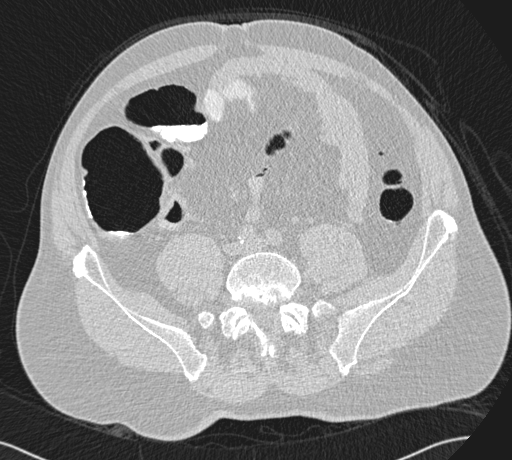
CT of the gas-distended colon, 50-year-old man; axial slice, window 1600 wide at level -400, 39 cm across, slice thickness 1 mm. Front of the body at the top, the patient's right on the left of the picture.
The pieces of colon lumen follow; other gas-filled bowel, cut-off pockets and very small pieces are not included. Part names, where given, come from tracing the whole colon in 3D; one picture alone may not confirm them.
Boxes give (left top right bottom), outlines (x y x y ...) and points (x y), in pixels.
Position: supine (lying on the back), as the fluid layers on the posterior side.
The slice lies about 3 cm below the top of the iliac crests. The open lumen of the colon shows in 6 places.
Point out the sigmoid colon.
Near the midline, (267 136 283 153), 0.8 cm wide, filled with gas; on the patient's left, (380 189 412 220), 2.1 cm wide, gas only; on the patient's left, (383 170 400 183), 0.9 cm wide, gas only.
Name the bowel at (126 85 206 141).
Transverse colon, 3.6 cm wide, about 25% fluid, tagged bright, near 1130 HU, up to 15 mm deep, fluid at (150 122 206 141).
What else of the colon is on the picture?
Ascending colon near the cecum, on the patient's right, (82 127 162 236), 5.6 cm wide, under 5% fluid, tagged (630 HU), up to 5 mm deep, fluid at (104 230 131 236).
Cecum, on the patient's right, (163 149 182 175), 1.3 cm wide, gas only.
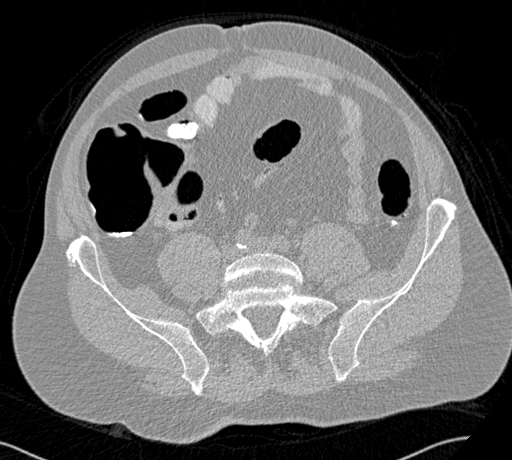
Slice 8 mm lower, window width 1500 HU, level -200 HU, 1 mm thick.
Colon lumen: 6 pieces.
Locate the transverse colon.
On the patient's right, (140 91 186 120), 1.8 cm wide, gas-filled, no fluid; on the patient's right, (177 120 193 139), 1.3 cm wide, fluid-filled, almost no gas, tagged (1170 HU).
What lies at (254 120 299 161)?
Sigmoid colon, 2.3 cm wide, filled with gas.
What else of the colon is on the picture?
Stretch from the ascending colon to the cecum, on the patient's right, outline (122 124 133 126 144 139 176 146 183 159 163 186 144 155 142 173 152 196 147 216 131 234 115 236 108 234 96 219 97 211 89 197 87 160 97 133 110 128 115 137 123 137 127 132 120 127), 4.4 cm wide, a little fluid, contrast-tagged, about 1260 HU, up to 5 mm deep, fluid at (109 231 131 236).
Cecum, on the patient's right, (178 172 202 203), 1.8 cm wide, no fluid.
Sigmoid colon, on the patient's left, (378 160 409 215), 2.2 cm wide, gas-filled, no fluid.
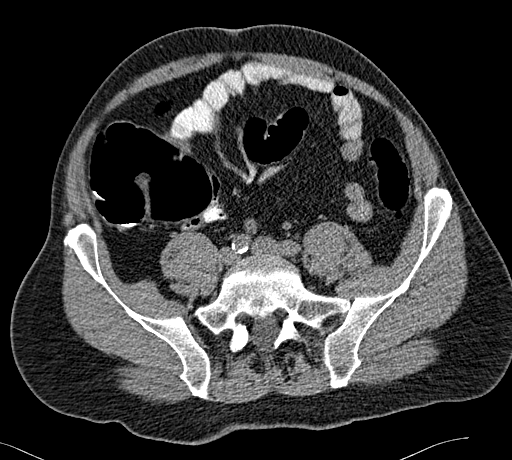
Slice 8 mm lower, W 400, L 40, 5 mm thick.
3 separate pieces of colon lumen.
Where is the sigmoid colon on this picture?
Near the midline, outline (297 109 304 112 306 121 300 128 300 137 290 150 279 158 268 162 251 158 245 143 251 123 261 122 263 127 260 137 264 142 268 142 271 136 269 133 271 126 279 128 278 122 285 115), 1.9 cm wide, filled with gas; on the patient's left, outline (377 141 385 141 390 144 397 160 403 164 406 171 405 197 399 206 394 208 386 204 380 194 380 187 383 182 379 178 379 172 396 160 377 161 373 156 372 147), 1.9 cm wide, filled with gas.
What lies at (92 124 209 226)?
Stretch from the ascending colon to the cecum, 3.8 cm wide, under 5% fluid, tagged bright, near 850 HU, up to 4 mm deep, fluid at (123 222 135 226).